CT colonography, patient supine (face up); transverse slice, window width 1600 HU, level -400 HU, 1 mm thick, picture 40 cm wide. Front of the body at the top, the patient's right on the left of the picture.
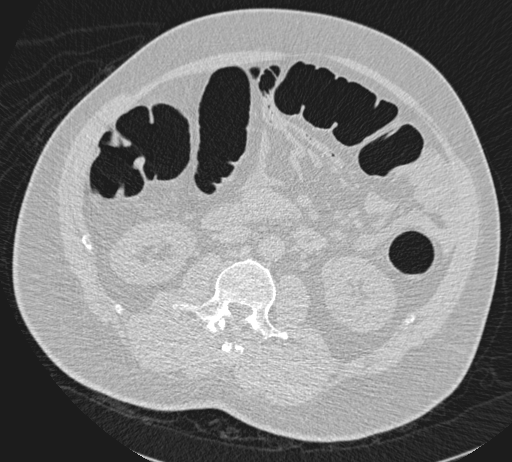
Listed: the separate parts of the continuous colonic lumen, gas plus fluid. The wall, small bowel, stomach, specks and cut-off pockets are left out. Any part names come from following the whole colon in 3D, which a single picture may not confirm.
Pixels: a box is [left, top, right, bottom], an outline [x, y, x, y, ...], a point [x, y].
Level: about 7 cm above the iliac crests. The open lumen of the colon shows in 5 places.
Ascending colon near the cecum, on the patient's right, at outline [159, 104, 168, 105, 186, 120, 186, 164, 174, 177, 161, 179, 155, 173, 150, 179, 144, 170, 146, 158, 141, 153, 131, 165, 142, 179, 140, 190, 126, 195, 124, 183, 119, 181, 111, 197, 103, 196, 92, 188, 90, 179, 103, 135, 110, 132, 105, 143, 109, 146, 130, 147, 132, 142, 116, 127, 119, 118, 141, 106, 147, 109, 148, 122, 153, 124, 152, 109]: 3.7 cm wide, gas-filled, no fluid. Transverse colon near the hepatic flexure, near the midline, at [195, 67, 249, 193]: 3.7 cm wide, gas-filled, no fluid. Transverse colon, on the patient's left, at outline [298, 62, 312, 65, 315, 70, 324, 68, 335, 80, 340, 77, 360, 85, 375, 96, 374, 109, 382, 100, 394, 105, 396, 114, 359, 142, 348, 145, 333, 133, 338, 126, 335, 120, 329, 127, 316, 126, 307, 120, 303, 103, 297, 113, 283, 112, 276, 105, 275, 92]: 3.5 cm wide, gas-filled, no fluid. Transverse colon, on the patient's left, at outline [404, 125, 414, 128, 422, 139, 418, 156, 409, 162, 395, 165, 384, 175, 367, 173, 359, 162, 361, 150, 385, 134, 382, 138, 384, 140, 388, 138]: 2.5 cm wide, gas-filled, no fluid. Descending colon, on the patient's left, at [389, 231, 433, 273]: 3.2 cm wide, filled with gas.